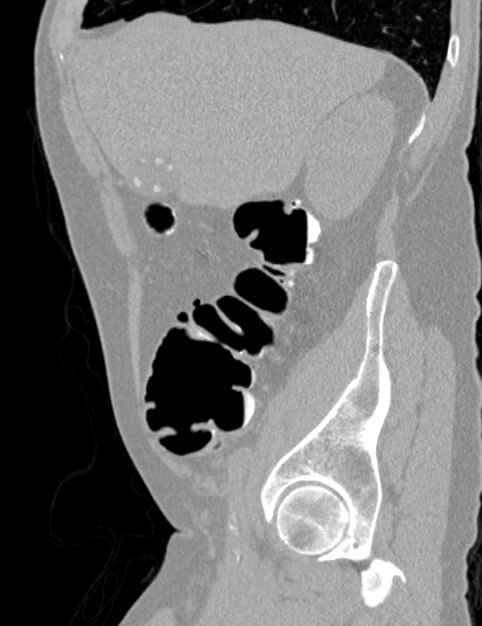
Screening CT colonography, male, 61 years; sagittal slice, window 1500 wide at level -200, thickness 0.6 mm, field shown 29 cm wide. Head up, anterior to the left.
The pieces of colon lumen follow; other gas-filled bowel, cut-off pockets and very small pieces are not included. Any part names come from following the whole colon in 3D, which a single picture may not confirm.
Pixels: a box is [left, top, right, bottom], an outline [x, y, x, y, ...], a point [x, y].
The fluid lies against the back wall of the bowel, so the patient is supine (face up).
The plane lies 8 cm right of the midline. Colon lumen: 5 pieces.
1. Cecum near the ascending colon: [145, 329, 255, 453]; 4.8 cm wide; 5% of it is fluid, tagged (530 HU), up to 8 mm deep, fluid at [241, 391, 254, 425].
2. Transverse colon running into the hepatic flexure: [146, 205, 172, 230]; 1.4 cm wide; gas only.
3. Ascending colon near the cecum: outline [225, 296, 234, 297, 256, 312, 258, 318, 271, 330, 270, 343, 262, 344, 258, 351, 252, 354, 245, 348, 236, 349, 223, 343, 195, 321, 194, 302, 198, 299, 199, 306, 207, 304, 213, 307, 221, 321, 242, 337, 244, 334, 242, 327, 232, 321, 217, 303]; 1.5 cm wide; gas-filled; some tagged residue lies along the wall.
4. Ascending colon near the hepatic flexure: [234, 200, 320, 263]; 2.9 cm wide; about 15% fluid, tagged (710 HU), up to 11 mm deep, fluid at [303, 211, 320, 263].
5. Ascending colon: [235, 269, 286, 311]; 1.9 cm wide; no fluid.